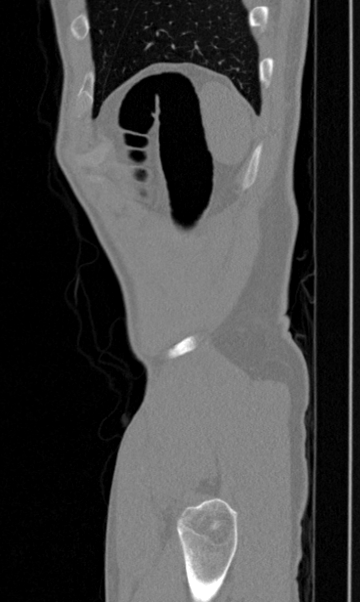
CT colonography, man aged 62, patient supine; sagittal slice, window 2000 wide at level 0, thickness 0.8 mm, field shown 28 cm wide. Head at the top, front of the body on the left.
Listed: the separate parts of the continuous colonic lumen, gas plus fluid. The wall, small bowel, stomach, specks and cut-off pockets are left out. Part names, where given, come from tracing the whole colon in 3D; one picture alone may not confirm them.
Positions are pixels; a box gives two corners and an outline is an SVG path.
The plane lies 13 cm left of the midline. Colon lumen: 3 pieces.
1. Descending colon running into the left colic (splenic) flexure: outline M163 73L180 74L190 82L211 158L207 204L188 225L172 215L160 156V96L154 94V111L150 112L153 120L145 133L124 128L119 122L122 102L132 87Z; 3.8 cm wide; gas only.
2. Transverse colon near the left colic (splenic) flexure: x1=125 y1=134 x2=146 y2=146; 0.9 cm wide; gas-filled, no fluid.
3. Transverse colon near the left colic (splenic) flexure: x1=131 y1=151 x2=144 y2=161; 0.7 cm wide; no fluid.